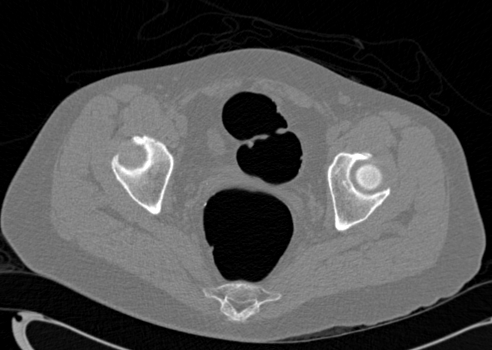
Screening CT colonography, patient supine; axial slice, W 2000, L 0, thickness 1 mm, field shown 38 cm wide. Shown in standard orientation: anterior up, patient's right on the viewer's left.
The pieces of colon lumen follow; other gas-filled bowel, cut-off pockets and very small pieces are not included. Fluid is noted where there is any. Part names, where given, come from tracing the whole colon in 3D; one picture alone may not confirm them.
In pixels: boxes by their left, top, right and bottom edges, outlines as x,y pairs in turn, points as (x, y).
Level: about 11 cm below the iliac crests. 2 separate pieces of colon lumen.
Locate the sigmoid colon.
Near the midline, outline (243,92,270,99,275,112,286,123,286,127,280,126,274,132,279,135,290,132,297,138,301,161,292,178,269,182,244,171,239,165,237,152,241,146,251,149,256,140,270,136,259,133,239,139,225,127,222,117,225,104), 3.5 cm wide.
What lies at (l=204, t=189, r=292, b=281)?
Rectum near the sigmoid colon, 6.0 cm wide.